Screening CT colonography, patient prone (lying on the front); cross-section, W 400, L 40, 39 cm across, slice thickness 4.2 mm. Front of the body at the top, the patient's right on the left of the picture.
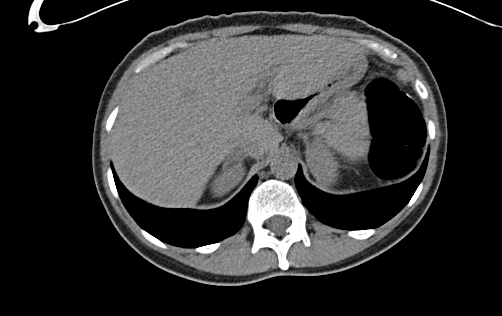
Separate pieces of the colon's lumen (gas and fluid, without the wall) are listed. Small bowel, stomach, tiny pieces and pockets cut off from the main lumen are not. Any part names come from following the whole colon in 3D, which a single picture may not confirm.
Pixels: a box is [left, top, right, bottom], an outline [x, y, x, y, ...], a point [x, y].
The slice lies about 16 cm above the iliac crests. 3 separate pieces of colon lumen.
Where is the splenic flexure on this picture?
On the patient's left, [368, 81, 394, 94], 0.9 cm wide, gas-filled, no fluid; on the patient's left, [369, 93, 425, 146], 3.5 cm wide, gas-filled, no fluid; on the patient's left, [370, 143, 420, 176], 2.5 cm wide, gas-filled, no fluid.